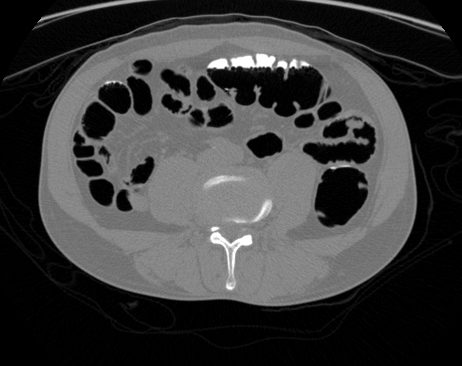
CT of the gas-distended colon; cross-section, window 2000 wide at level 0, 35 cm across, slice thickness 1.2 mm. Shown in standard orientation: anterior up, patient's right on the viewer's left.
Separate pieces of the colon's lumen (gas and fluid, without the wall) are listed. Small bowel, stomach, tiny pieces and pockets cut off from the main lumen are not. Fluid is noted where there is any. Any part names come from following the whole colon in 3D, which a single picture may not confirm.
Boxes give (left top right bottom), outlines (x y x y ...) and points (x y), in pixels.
Position: prone (lying on the front), as the fluid layers on the front side.
The slice lies about 1 cm above the iliac crests. The open lumen of the colon shows in 4 places.
1. Colonic loop, on the patient's right: (83 103 114 138); 2.1 cm wide.
2. Colonic loop, on the patient's right: (99 80 130 112); 1.8 cm wide; fluid fills about 10%, contrast-tagged, about 300 HU, up to 5 mm deep, fluid at (104 80 120 86).
3. Colonic loop, on the patient's left: outline (257 53 286 63 295 59 310 64 321 76 315 103 301 108 293 100 295 111 281 115 275 111 276 101 270 107 260 103 260 85 255 83 252 88 254 100 242 104 236 100 236 87 222 88 208 74 208 65 217 59); 3.1 cm wide; about 25% fluid, tagged (1100 HU), up to 14 mm deep, fluid at (208 53 311 71).
4. Colonic loop, on the patient's left: (315 168 366 225); 3.2 cm wide; gas-filled; some tagged residue lies along the wall.